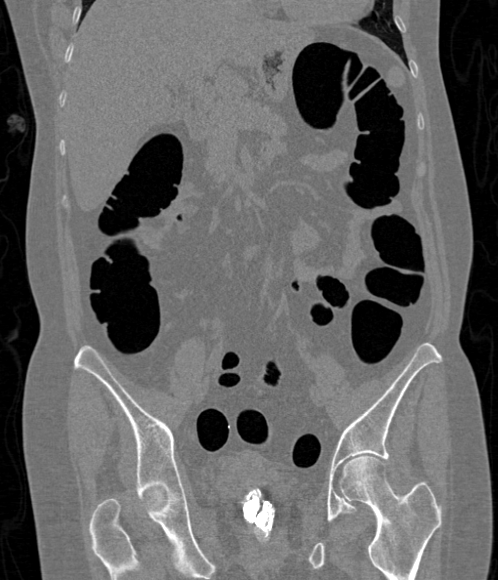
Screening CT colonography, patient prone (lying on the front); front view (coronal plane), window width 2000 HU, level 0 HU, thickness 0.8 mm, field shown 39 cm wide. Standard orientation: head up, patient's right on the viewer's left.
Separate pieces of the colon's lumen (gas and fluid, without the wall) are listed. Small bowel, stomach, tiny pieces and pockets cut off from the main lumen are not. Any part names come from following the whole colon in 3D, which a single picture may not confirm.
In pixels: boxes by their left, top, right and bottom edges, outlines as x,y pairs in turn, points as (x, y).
The open lumen of the colon shows in 12 places.
Ascending colon near the cecum, on the patient's right, at (l=90, t=241, r=159, b=353): 4.4 cm wide, gas-filled, no fluid. Transverse colon running into the right colic (hepatic) flexure, on the patient's right, at outline (160,134,170,134,180,144,180,178,178,183,172,183,176,195,167,206,160,207,157,214,137,216,133,228,112,235,103,232,99,218,104,207,114,209,107,201,118,198,112,194,116,185,130,173,129,166,144,144): 3.7 cm wide, gas-filled, no fluid. Sigmoid colon, on the patient's right, at (l=197, t=409, r=228, b=450): 2.3 cm wide, gas only. Sigmoid colon, near the midline, at (l=237, t=410, r=267, b=443): 2.2 cm wide, filled with gas. Rectum, near the midline, at (l=243, t=489, r=273, b=540): 2.3 cm wide, filled with fluid, contrast-tagged, about 1690 HU. Descending colon running into the left colic (splenic) flexure, on the patient's left, at (l=293, t=43, r=361, b=128): 3.8 cm wide, gas-filled, no fluid. Sigmoid colon, on the patient's left, at (l=293, t=434, r=319, b=466): 1.9 cm wide, gas-filled, no fluid. Transverse colon near the left colic (splenic) flexure, on the patient's left, at (l=347, t=80, r=403, b=207): 3.3 cm wide, no fluid. Left colic (splenic) flexure running into the transverse colon, on the patient's left, at outline (369,67,375,70,379,76,351,98,349,94,350,91,359,78): 1.1 cm wide, filled with gas. Sigmoid-descending junction, on the patient's left, at (l=352, t=300, r=401, b=362): 3.7 cm wide, no fluid. Descending colon, on the patient's left, at (l=366, t=267, r=422, b=305): 2.4 cm wide, gas-filled, no fluid. Descending colon, on the patient's left, at (l=372, t=215, r=423, b=271): 3.2 cm wide, gas-filled, no fluid.